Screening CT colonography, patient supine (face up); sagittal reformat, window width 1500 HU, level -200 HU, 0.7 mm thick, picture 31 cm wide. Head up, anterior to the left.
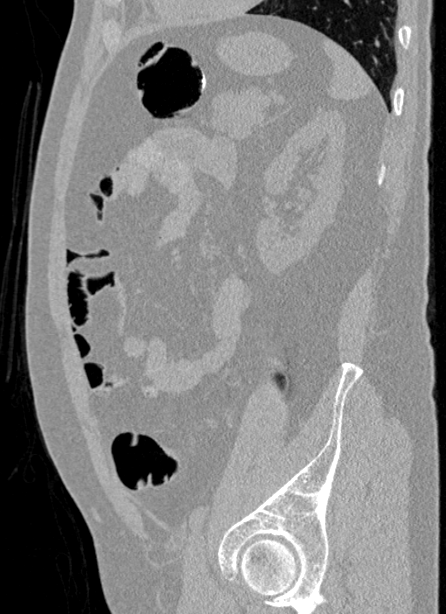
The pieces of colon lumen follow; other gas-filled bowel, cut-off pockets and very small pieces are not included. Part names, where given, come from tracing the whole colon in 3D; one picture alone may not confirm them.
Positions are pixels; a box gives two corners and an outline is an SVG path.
The plane lies 8 cm left of the midline. Colon lumen: 3 pieces.
Sigmoid colon at outline M125 433L131 435L129 442L131 447L138 444L139 435H145L153 440L163 453L175 462L171 474L169 476L166 473L161 479L162 482L153 483L152 473L149 472L146 481L143 478L136 481L135 488L125 485L119 476L112 453L114 440L118 435Z: 2.3 cm wide, gas-filled, no fluid. Left colic (splenic) flexure at x1=138 y1=48 x2=205 y2=117: 3.5 cm wide, a little fluid, tagged (410 HU), up to 5 mm deep, fluid at x1=199 y1=74 x2=205 y2=91. Left colic (splenic) flexure at x1=141 y1=42 x2=162 y2=62: 0.5 cm wide, no fluid.